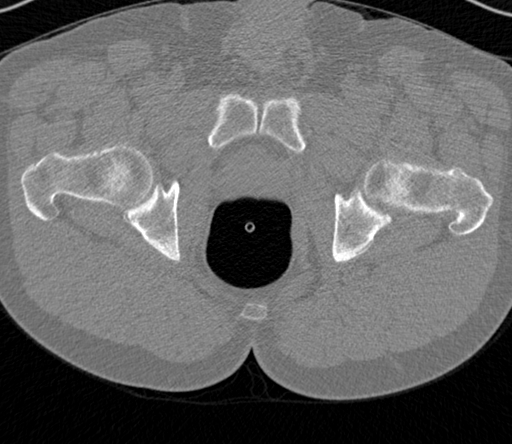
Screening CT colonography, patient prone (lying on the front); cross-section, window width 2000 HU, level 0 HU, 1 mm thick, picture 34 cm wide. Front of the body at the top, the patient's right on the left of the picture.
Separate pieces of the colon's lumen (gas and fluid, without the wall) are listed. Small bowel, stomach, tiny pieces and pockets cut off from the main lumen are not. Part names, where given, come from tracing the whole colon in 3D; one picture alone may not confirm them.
In pixels: boxes by their left, top, right and bottom edges, outlines as x,y pairs in turn, points as (x, y).
The slice lies about 17 cm below the iliac crests. The open lumen of the colon shows in one place.
1. Rectum, near the midline: (l=207, t=199, r=291, b=287); 5.5 cm wide; filled with gas.